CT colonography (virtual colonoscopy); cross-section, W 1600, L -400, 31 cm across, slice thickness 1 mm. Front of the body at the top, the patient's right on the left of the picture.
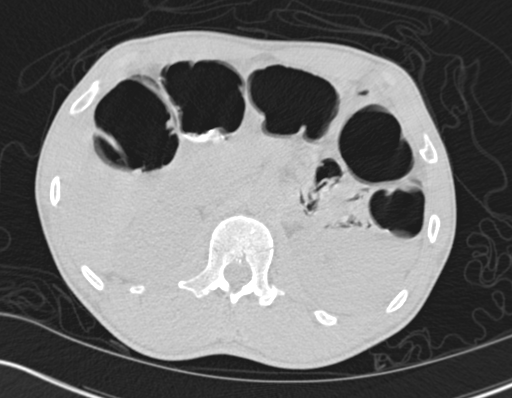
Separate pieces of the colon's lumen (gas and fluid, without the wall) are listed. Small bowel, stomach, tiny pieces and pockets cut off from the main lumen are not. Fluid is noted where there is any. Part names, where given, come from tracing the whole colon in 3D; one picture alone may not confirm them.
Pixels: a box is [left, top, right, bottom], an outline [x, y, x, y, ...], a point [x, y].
Patient supine (lying on the back): fluid settles along the back wall.
Height: about 12 cm above the iliac crests. The open lumen of the colon shows in 6 places.
1. Ascending colon near the right colic (hepatic) flexure, on the patient's right: outline [126, 80, 136, 81, 152, 92, 169, 115, 165, 129, 169, 130, 169, 136, 176, 136, 177, 145, 171, 159, 159, 167, 147, 170, 144, 164, 128, 166, 119, 142, 96, 122, 98, 104]; 3.6 cm wide.
2. Ascending colon near the right colic (hepatic) flexure, on the patient's right: [98, 138, 125, 165]; 0.6 cm wide.
3. Transverse colon running into the right colic (hepatic) flexure, near the midline: [162, 61, 244, 141]; 3.7 cm wide; 5% of it is fluid, contrast-tagged, about 390 HU, up to 9 mm deep, fluid at [183, 128, 216, 141].
4. Transverse colon, on the patient's left: [251, 65, 336, 138]; 3.5 cm wide.
5. Transverse colon, on the patient's left: [339, 106, 411, 181]; 3.7 cm wide.
6. Descending colon, on the patient's left: [370, 190, 423, 235]; 2.4 cm wide.